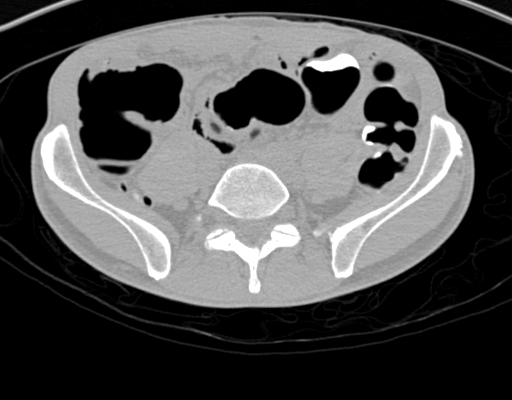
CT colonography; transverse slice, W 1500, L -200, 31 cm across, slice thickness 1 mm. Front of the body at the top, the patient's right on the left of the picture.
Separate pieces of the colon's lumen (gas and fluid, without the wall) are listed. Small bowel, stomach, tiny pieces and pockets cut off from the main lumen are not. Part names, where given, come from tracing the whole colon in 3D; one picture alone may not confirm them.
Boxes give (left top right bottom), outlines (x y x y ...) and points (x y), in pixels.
The fluid lies against the anterior wall of the bowel, so the patient is prone (face down).
The slice lies about 3 cm below the top of the iliac crests. Colon lumen: 6 pieces.
1. Cecum near the ascending colon, on the patient's right: (79 56 181 159); 3.3 cm wide; 10% of it is fluid, not tagged, about 30 HU, fluid at (87 56 161 80).
2. Sigmoid colon, near the midline: (214 69 304 128); 3.0 cm wide; gas only.
3. Sigmoid colon, on the patient's left: (302 54 358 112); 2.7 cm wide; fluid fills about 25%, tagged bright, near 1200 HU, up to 11 mm deep, fluid at (309 54 358 71).
4. Junction of the sigmoid and descending colon, on the patient's left: outline (386 152 389 153 393 161 398 163 402 168 395 171 390 179 386 180 379 186 374 186 368 182 362 182 359 179 359 173 363 164 368 159 375 160 380 158); 1.6 cm wide; filled with gas.
5. Junction of the sigmoid and descending colon, on the patient's left: outline (378 88 394 89 416 110 417 120 413 126 400 119 394 121 392 125 396 132 403 130 413 132 414 142 409 151 404 150 395 141 387 144 367 139 368 134 388 125 384 121 369 120 365 115 365 102 368 96); 2.0 cm wide; gas, with bright residue at its wall.
6. Sigmoid colon, on the patient's left: (374 63 393 79); 1.0 cm wide; no fluid.